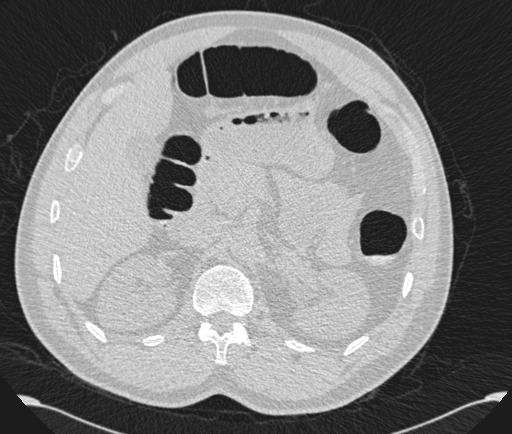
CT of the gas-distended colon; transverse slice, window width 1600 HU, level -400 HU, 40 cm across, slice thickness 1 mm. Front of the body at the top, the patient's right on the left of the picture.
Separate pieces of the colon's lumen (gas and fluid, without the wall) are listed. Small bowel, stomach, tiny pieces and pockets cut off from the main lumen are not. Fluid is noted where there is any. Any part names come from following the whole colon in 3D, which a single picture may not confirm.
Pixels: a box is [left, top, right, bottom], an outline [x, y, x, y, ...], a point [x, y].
The fluid lies against the posterior wall of the bowel, so the patient is supine.
Level: about 11 cm above the iliac crests. Colon lumen: 6 pieces.
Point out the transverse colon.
On the patient's right, [163, 136, 200, 164], 1.9 cm wide; on the patient's right, [178, 52, 205, 96], 1.9 cm wide; near the midline, [203, 46, 316, 97], 3.7 cm wide; on the patient's left, [328, 101, 380, 152], 3.2 cm wide.
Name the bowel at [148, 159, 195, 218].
Right colic (hepatic) flexure, 2.0 cm wide.
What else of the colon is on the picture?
Descending colon, on the patient's left, [361, 211, 405, 263], 3.4 cm wide, fluid fills about 10%, near 170 HU, up to 8 mm deep, fluid at [366, 254, 393, 263].